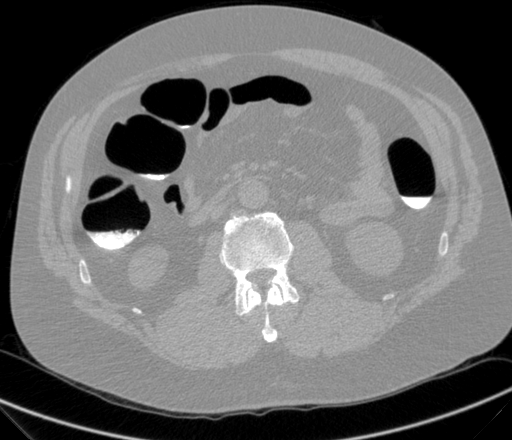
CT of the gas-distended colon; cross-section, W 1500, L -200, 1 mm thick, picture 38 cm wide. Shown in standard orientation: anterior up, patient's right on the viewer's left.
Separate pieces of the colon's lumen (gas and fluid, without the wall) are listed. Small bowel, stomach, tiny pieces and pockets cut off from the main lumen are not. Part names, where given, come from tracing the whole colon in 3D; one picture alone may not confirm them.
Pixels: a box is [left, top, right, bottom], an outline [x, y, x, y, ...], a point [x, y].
The fluid lies against the posterior wall of the bowel, so the patient is supine.
Height: about 7 cm above the iliac crests. 5 separate pieces of colon lumen.
1. Ascending colon, on the patient's right: [82, 188, 148, 250]; 3.7 cm wide; 30% of it is fluid, tagged (600 HU), up to 19 mm deep, fluid at [87, 226, 141, 250].
2. Ascending colon, on the patient's right: outline [104, 177, 119, 180, 120, 183, 115, 187, 97, 196, 90, 197, 89, 193, 93, 184, 98, 179]; 1.1 cm wide; no fluid.
3. Transverse colon, on the patient's right: [106, 115, 184, 179]; 4.1 cm wide; about 5% fluid, contrast-tagged, about 590 HU, up to 6 mm deep, fluid at [139, 172, 168, 179].
4. Transverse colon, on the patient's right: [141, 79, 205, 127]; 3.2 cm wide; gas only.
5. Descending colon, on the patient's left: [388, 138, 434, 208]; 2.9 cm wide; fluid fills about 15%, tagged (740 HU), up to 11 mm deep, fluid at [401, 194, 430, 208].